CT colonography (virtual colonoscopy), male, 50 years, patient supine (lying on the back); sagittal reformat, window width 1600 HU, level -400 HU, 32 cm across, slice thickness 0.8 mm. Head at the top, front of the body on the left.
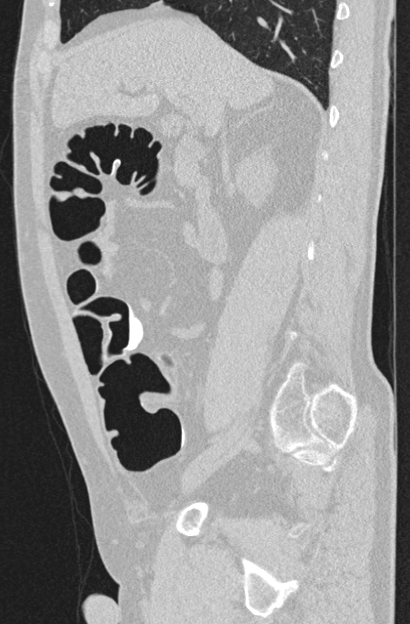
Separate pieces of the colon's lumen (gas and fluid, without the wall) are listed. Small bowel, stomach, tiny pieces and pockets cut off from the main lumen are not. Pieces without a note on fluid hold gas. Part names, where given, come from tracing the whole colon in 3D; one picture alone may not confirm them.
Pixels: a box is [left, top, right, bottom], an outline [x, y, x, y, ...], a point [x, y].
The plane lies 5 cm right of the midline. 4 separate pieces of colon lumen.
1. Transverse colon running into the right colic (hepatic) flexure: outline [59, 162, 64, 162, 78, 171, 97, 179, 101, 185, 100, 191, 98, 193, 91, 193, 81, 187, 75, 187, 70, 191, 55, 190, 50, 182, 53, 176, 59, 179, 63, 177, 61, 173, 55, 172, 55, 166]; 1.5 cm wide.
2. Transverse colon: [50, 196, 104, 240]; 3.0 cm wide.
3. Right colic (hepatic) flexure: outline [109, 124, 114, 126, 115, 137, 120, 131, 119, 125, 125, 125, 130, 128, 131, 139, 138, 128, 148, 132, 152, 137, 147, 144, 149, 149, 155, 141, 160, 144, 155, 155, 156, 171, 150, 180, 154, 180, 154, 184, 147, 193, 142, 194, 141, 190, 149, 180, 137, 185, 146, 174, 135, 180, 138, 173, 135, 169, 128, 183, 117, 179, 117, 170, 121, 165, 119, 158, 112, 161, 110, 172, 106, 173, 100, 158, 90, 151, 88, 154, 97, 174, 68, 158, 72, 152, 68, 144, 75, 135, 83, 139, 87, 128]; 2.3 cm wide; gas, with bright residue at its wall.
4. Cecum: outline [136, 353, 153, 362, 169, 387, 168, 391, 143, 390, 137, 397, 139, 405, 150, 414, 167, 409, 180, 425, 179, 449, 142, 470, 128, 469, 121, 463, 111, 442, 119, 431, 107, 429, 106, 400, 99, 391, 105, 385, 100, 380, 105, 369, 118, 360, 130, 365]; 4.0 cm wide; gas, with bright residue at its wall.